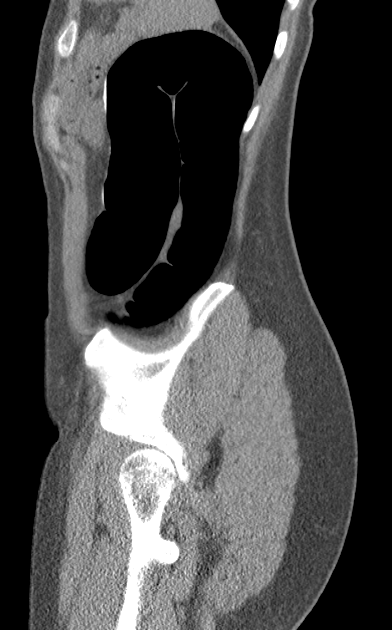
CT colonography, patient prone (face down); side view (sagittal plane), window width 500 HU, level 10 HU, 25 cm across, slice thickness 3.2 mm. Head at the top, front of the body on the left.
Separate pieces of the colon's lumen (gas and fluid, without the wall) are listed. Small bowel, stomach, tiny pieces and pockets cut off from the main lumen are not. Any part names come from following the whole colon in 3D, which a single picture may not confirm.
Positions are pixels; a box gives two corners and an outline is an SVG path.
The plane lies 9 cm left of the midline. Colon lumen: one piece.
1. Stretch from the descending colon to the transverse colon: x1=88 y1=31 x2=251 y2=321; 4.5 cm wide; gas, with bright residue at its wall.